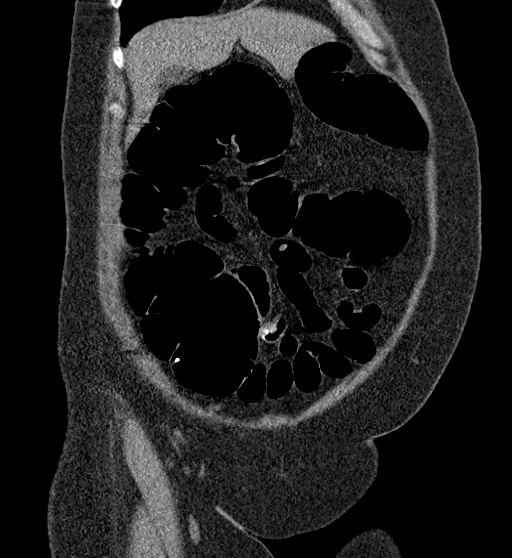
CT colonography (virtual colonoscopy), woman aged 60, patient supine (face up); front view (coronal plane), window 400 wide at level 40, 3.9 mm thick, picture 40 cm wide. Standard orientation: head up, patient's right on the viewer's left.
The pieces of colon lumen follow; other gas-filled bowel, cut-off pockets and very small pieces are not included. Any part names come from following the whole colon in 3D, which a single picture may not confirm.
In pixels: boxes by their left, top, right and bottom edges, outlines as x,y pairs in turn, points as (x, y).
6 separate pieces of colon lumen.
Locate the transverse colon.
Stretch from the transverse colon to the ascending colon, across the midline, outline (233,63,261,70,283,91,290,114,287,143,281,151,246,161,235,131,227,141,215,135,213,144,220,146,222,152,211,163,197,164,205,169,199,182,181,183,182,199,170,207,161,206,157,224,150,229,129,225,123,214,128,204,124,194,126,178,137,176,157,194,163,194,147,177,151,173,137,171,130,163,129,153,137,137,149,126,158,132,162,130,151,121,160,105,176,111,166,97,169,92,195,86), 5.2 cm wide, gas only; on the patient's left, (l=250, t=178, r=297, b=236), 3.0 cm wide, no fluid; on the patient's left, (l=253, t=162, r=277, b=176), 0.7 cm wide, gas only; on the patient's left, (l=295, t=191, r=407, b=264), 4.4 cm wide, no fluid; on the patient's left, outline (328,44,344,50,336,51,344,68,329,72,333,76,340,74,341,84,348,76,357,79,369,75,381,77,387,85,402,91,424,127,425,142,421,146,411,148,405,142,383,142,371,136,367,128,363,132,342,128,319,117,309,107,296,72,306,54), 4.0 cm wide, no fluid.
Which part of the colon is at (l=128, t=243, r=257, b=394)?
Cecum near the ascending colon, 6.2 cm wide, no fluid.